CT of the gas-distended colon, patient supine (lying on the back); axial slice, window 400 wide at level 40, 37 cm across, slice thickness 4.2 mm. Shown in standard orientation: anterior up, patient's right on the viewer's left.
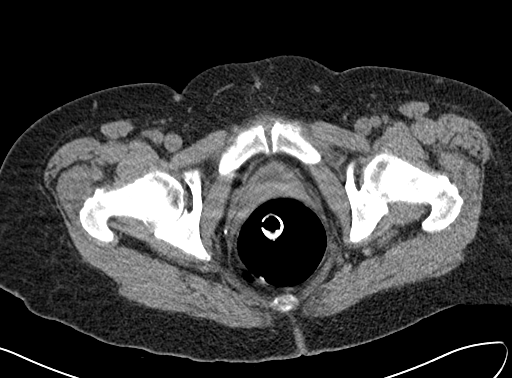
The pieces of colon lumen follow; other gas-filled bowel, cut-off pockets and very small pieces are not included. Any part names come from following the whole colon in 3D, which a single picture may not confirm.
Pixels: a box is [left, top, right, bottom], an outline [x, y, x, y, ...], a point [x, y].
The slice lies about 14 cm below the iliac crests. Colon lumen: one piece.
| Part | Place | Width | Content |
| --- | --- | --- | --- |
| rectum | [239, 202, 325, 284] (less an island that is not lumen, at outline [268, 210, 274, 210, 285, 223, 283, 234, 274, 244, 269, 243, 267, 241, 261, 233, 258, 225, 260, 223, 261, 217]) | 3.4 cm | gas, with bright residue at its wall |